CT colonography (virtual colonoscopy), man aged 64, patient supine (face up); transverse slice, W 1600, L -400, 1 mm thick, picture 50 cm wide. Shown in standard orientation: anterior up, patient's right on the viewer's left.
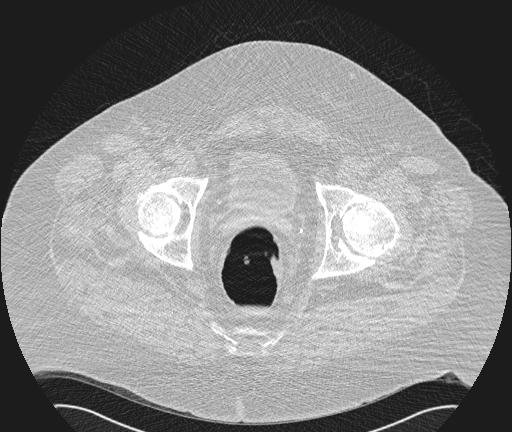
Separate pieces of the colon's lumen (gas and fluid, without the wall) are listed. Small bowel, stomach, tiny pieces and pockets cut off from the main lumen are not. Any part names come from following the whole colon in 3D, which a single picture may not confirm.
Pixels: a box is [left, top, right, bottom], an outline [x, y, x, y, ...], a point [x, y].
Level: about 15 cm below the iliac crests. Colon lumen: one piece.
| Part | Side | Place | Width | Content |
| --- | --- | --- | --- | --- |
| colonic loop | near the midline | [222, 228, 277, 305] | 4.9 cm | no fluid |